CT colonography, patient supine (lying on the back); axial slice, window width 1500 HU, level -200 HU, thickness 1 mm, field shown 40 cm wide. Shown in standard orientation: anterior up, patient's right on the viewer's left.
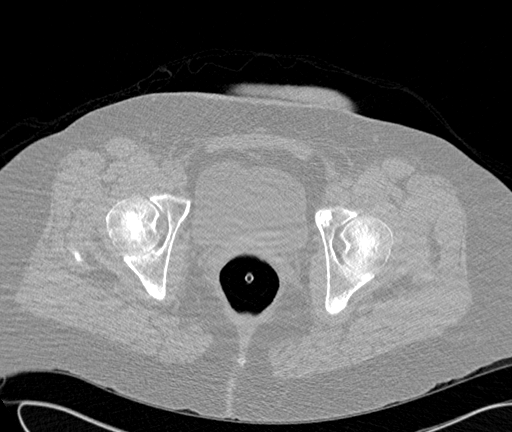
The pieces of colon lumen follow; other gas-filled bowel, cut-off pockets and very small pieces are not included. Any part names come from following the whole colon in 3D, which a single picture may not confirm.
Pixels: a box is [left, top, right, bottom], an outline [x, y, x, y, ...], a point [x, y].
The slice lies about 14 cm below the top of the iliac crests. The open lumen of the colon shows in one place.
Rectum, near the midline, at [220, 257, 278, 313]: 4.0 cm wide, gas-filled, no fluid.